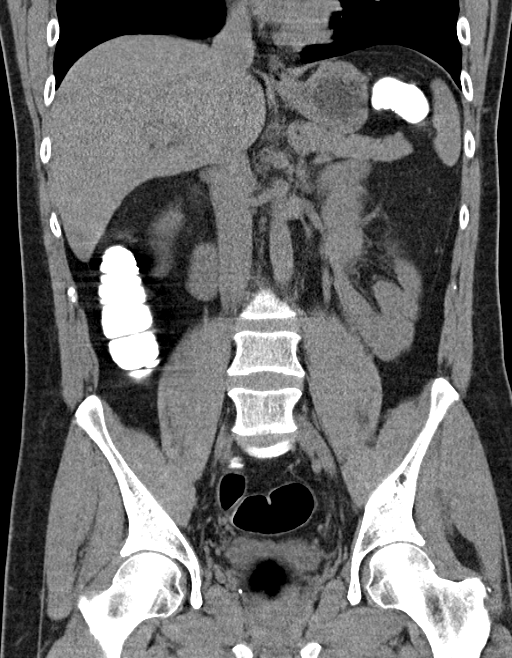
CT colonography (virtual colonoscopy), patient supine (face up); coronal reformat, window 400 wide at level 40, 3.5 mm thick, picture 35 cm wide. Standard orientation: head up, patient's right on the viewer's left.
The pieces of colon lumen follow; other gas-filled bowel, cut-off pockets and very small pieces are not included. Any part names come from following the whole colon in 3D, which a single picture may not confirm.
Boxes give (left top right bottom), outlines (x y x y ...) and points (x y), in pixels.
Colon lumen: 4 pieces.
1. Ascending colon, on the patient's right: (100 249 156 369); 3.0 cm wide; filled with fluid, contrast-tagged, about 1240 HU.
2. Sigmoid colon, near the midline: (221 476 242 507); 1.4 cm wide; no fluid.
3. Sigmoid colon, near the midline: (234 486 311 531); 2.6 cm wide; no fluid.
4. Left colic (splenic) flexure, on the patient's left: (373 79 426 120); 1.8 cm wide; fluid-filled, almost no gas, contrast-tagged, about 1270 HU.